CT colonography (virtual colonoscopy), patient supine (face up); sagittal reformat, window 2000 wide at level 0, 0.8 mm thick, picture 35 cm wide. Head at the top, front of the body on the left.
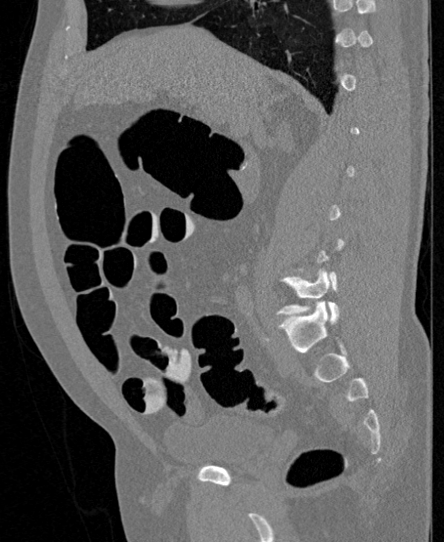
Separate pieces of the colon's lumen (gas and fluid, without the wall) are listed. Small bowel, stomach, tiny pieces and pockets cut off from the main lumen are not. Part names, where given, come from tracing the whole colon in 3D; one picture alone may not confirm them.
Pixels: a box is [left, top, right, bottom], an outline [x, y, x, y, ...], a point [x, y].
The plane lies 3 cm right of the midline. Colon lumen: 4 pieces.
1. Transverse colon: [55, 135, 124, 246]; 5.1 cm wide; gas only.
2. Right colic (hepatic) flexure running into the ascending colon: outline [157, 110, 179, 114, 178, 123, 184, 116, 198, 121, 210, 129, 209, 137, 216, 133, 238, 145, 243, 159, 238, 169, 226, 169, 242, 202, 234, 216, 219, 219, 197, 213, 191, 209, 193, 192, 182, 197, 172, 191, 144, 169, 139, 155, 137, 168, 125, 163, 119, 149, 120, 136, 141, 117]; 5.2 cm wide; filled with gas.
3. Sigmoid colon near the rectum: outline [209, 316, 222, 317, 233, 325, 230, 337, 237, 338, 238, 343, 231, 349, 242, 350, 242, 358, 233, 369, 239, 373, 248, 370, 253, 383, 262, 388, 264, 403, 273, 402, 274, 407, 267, 411, 265, 407, 248, 408, 249, 397, 232, 406, 223, 406, 211, 397, 201, 375, 212, 366, 200, 366, 199, 356, 206, 352, 206, 348, 195, 346, 192, 335, 193, 326]; 2.8 cm wide; gas-filled, no fluid.
4. Rectum: [287, 450, 347, 487]; 2.5 cm wide; under 5% fluid, contrast-tagged, about 270 HU, up to 4 mm deep, fluid at [343, 459, 347, 466].